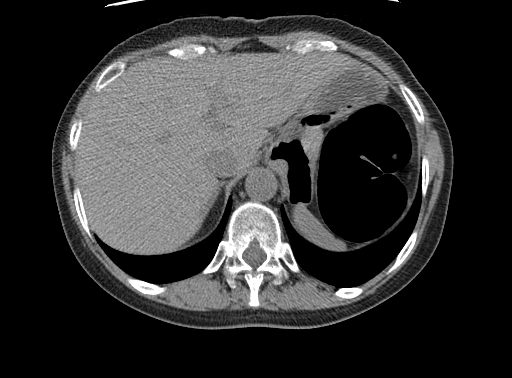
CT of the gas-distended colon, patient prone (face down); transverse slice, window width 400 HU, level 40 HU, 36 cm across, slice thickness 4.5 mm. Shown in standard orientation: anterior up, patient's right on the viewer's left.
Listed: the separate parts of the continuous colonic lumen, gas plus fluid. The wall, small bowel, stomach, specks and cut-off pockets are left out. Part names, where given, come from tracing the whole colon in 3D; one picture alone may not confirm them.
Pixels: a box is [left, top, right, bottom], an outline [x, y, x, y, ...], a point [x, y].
Level: about 17 cm above the iliac crests. Colon lumen: one piece.
1. Descending colon running into the splenic flexure, on the patient's left: [319, 106, 409, 240]; 4.4 cm wide; gas-filled, no fluid.